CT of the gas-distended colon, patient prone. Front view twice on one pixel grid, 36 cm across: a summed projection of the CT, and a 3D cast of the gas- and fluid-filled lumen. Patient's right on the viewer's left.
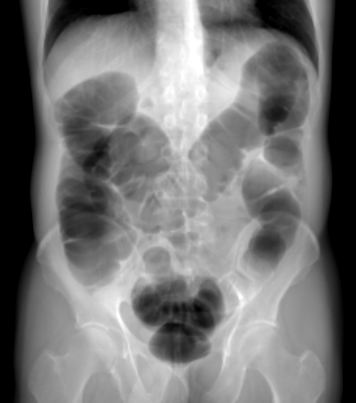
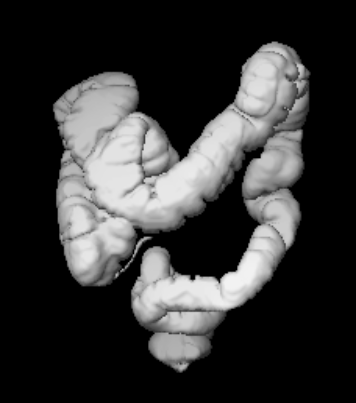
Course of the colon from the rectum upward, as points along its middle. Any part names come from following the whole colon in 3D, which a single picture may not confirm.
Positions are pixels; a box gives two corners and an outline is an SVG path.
Rectum: (x=173, y=362) -> (x=177, y=343) -> (x=200, y=326) -> (x=199, y=313).
Upper rectum or lowest sigmoid colon: (x=199, y=313) -> (x=168, y=297) -> (x=164, y=278).
Sigmoid colon: (x=164, y=278) -> (x=159, y=257) -> (x=154, y=290) -> (x=145, y=302) -> (x=177, y=313) -> (x=213, y=306) -> (x=208, y=315) -> (x=173, y=323) -> (x=150, y=305) -> (x=185, y=295) -> (x=223, y=299) -> (x=251, y=276).
Sigmoid-descending junction: (x=251, y=276) -> (x=267, y=249) -> (x=282, y=230) -> (x=284, y=212).
Descending colon: (x=284, y=212) -> (x=260, y=203) -> (x=264, y=178) -> (x=285, y=157) -> (x=282, y=142) -> (x=283, y=111) -> (x=288, y=76).
Left colic (splenic) flexure: (x=288, y=76) -> (x=269, y=66) -> (x=264, y=89).
Transverse colon: (x=264, y=89) -> (x=252, y=122) -> (x=222, y=143) -> (x=205, y=177) -> (x=176, y=203) -> (x=140, y=210) -> (x=117, y=183) -> (x=119, y=146) -> (x=143, y=139) -> (x=155, y=174) -> (x=128, y=170) -> (x=96, y=151) -> (x=97, y=118) -> (x=109, y=106).
Hepatic flexure: (x=109, y=106) -> (x=93, y=100) -> (x=74, y=118).
Ascending colon: (x=74, y=118) -> (x=88, y=154) -> (x=86, y=188).
Upper cecum or lowest ascending colon: (x=86, y=188) -> (x=94, y=217).
Cecum: (x=94, y=217) -> (x=95, y=242) -> (x=94, y=252).
Centerline length 177 cm. Gas 2,020 mL, fluid 230 mL. Most fluid lies in the transverse colon (120 mL). Widest in the cecum, 4.2 cm. The splenic flexure is 15 cm and the hepatic flexure 11 cm above the top of the iliac crests.